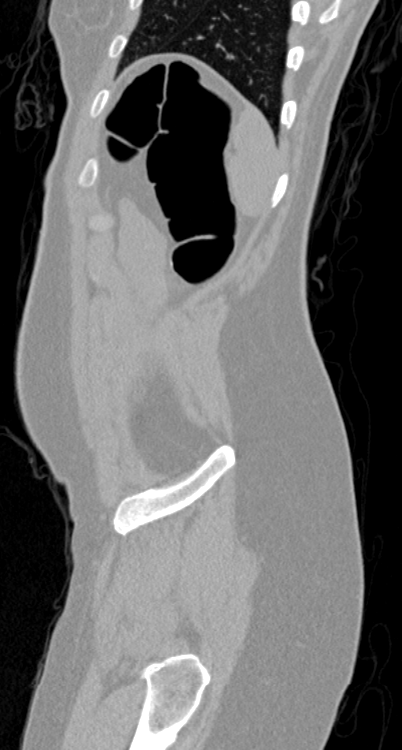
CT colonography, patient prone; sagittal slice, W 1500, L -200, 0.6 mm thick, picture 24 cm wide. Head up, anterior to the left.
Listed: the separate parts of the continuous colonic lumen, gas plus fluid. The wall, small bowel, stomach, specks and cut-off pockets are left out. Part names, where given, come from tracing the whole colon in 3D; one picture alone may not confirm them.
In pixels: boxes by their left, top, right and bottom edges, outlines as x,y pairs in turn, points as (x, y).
The plane lies 11 cm left of the midline. 3 separate pieces of colon lumen.
Splenic flexure running into the transverse colon at outline (158,64,164,66,164,73,162,99,155,104,158,109,157,130,146,144,137,147,108,129,106,120,127,87): 2.6 cm wide, filled with gas. Transverse colon near the splenic flexure at (l=108, t=137, r=136, b=160): 0.9 cm wide, filled with gas. Descending colon running into the splenic flexure at (l=147, t=61, r=234, b=282): 4.2 cm wide, no fluid.